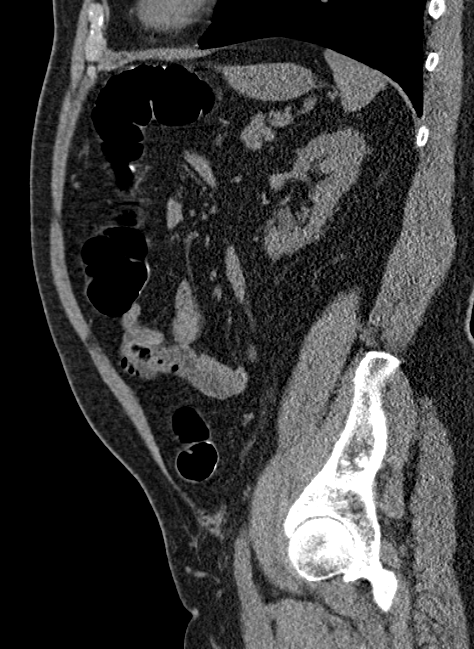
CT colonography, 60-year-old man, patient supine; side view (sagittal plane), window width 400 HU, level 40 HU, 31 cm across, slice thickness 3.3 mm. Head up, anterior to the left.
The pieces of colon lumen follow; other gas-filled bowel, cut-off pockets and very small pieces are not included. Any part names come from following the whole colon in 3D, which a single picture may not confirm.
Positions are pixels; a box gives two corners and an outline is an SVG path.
The plane lies 7 cm left of the midline. Colon lumen: 4 pieces.
1. Colonic loop: x1=85 y1=228 x2=144 y2=314; 2.7 cm wide; no fluid.
2. Colonic loop: outline M142 67L161 69L163 73L168 68L185 70L208 91L209 104L205 106L202 102L190 121L166 123L157 116L154 98L148 95L147 121L129 120L139 132L140 138L133 142L138 151L135 156L116 161L107 150L93 114L111 79Z; 3.1 cm wide; gas-filled, no fluid.
3. Colonic loop: x1=175 y1=411 x2=206 y2=439; 1.4 cm wide; filled with gas.
4. Colonic loop: x1=178 y1=445 x2=215 y2=478; 1.6 cm wide; gas-filled, no fluid.